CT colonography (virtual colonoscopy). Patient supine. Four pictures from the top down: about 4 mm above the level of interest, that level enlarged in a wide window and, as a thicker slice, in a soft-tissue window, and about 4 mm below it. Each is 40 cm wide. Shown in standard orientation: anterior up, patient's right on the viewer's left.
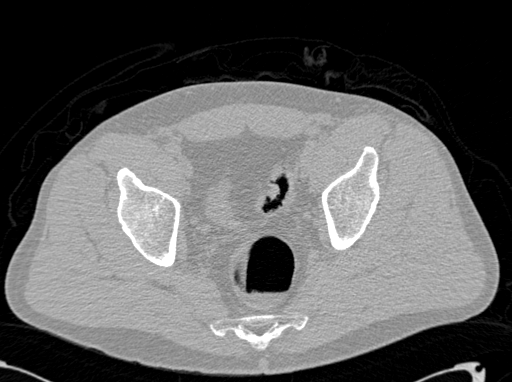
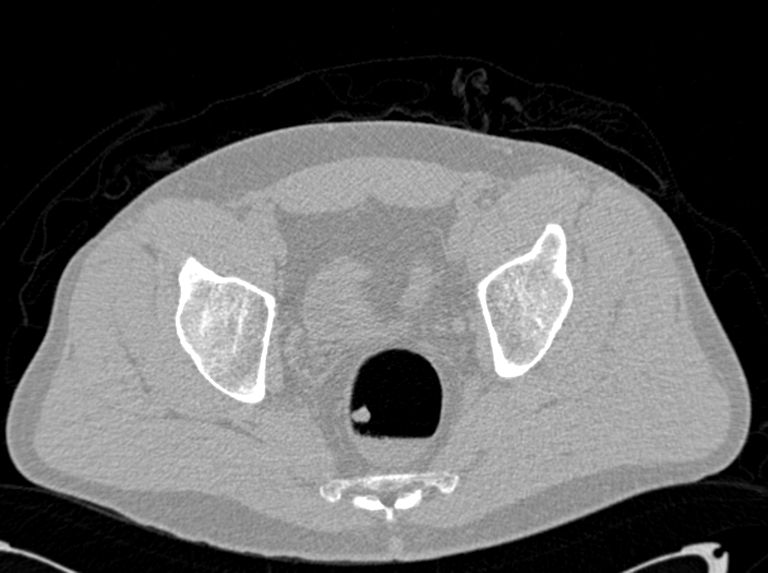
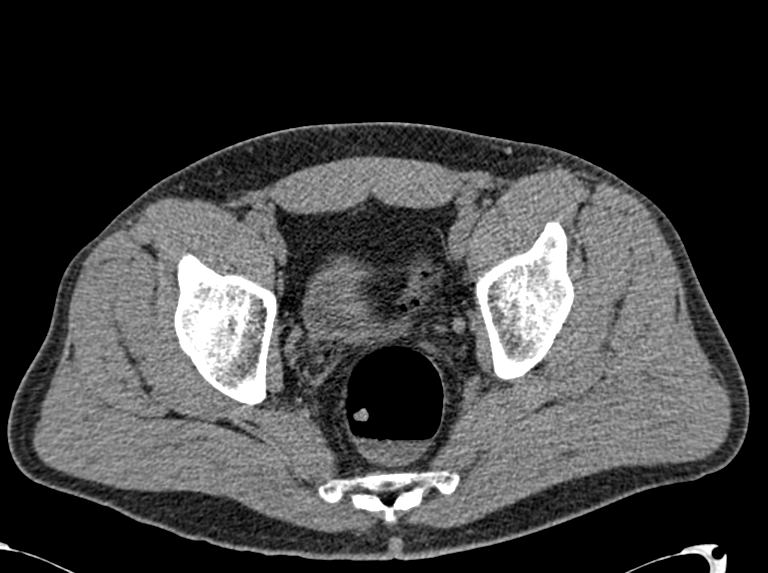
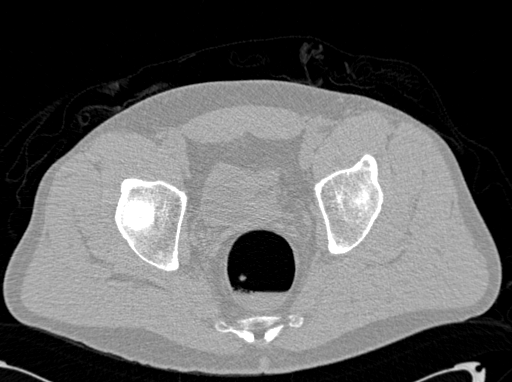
Height: about 12 cm below the iliac crests.
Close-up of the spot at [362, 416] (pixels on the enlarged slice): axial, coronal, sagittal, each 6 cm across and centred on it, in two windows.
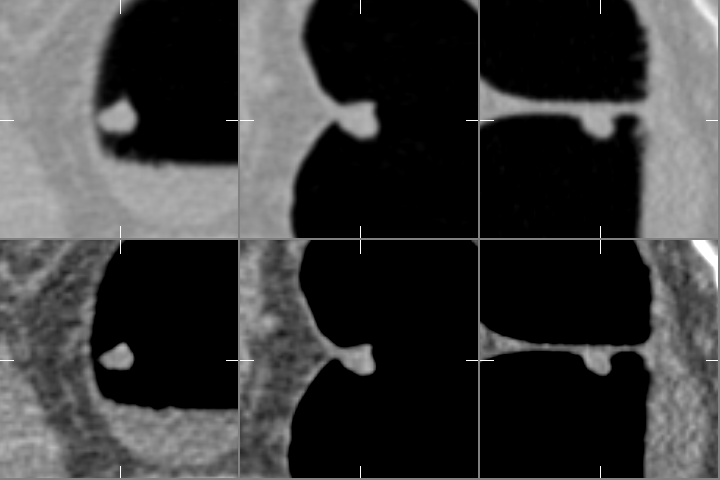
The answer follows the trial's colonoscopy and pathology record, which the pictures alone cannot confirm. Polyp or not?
Polyp. One is recorded at this level. It was recorded as 10 mm, in the rectum.
Tissue type on record: tubular adenoma.
Size from colonoscopy. A polyp of 10 mm or more, or three of 6 to 9 mm, falls in C-RADS (2023) category C3.